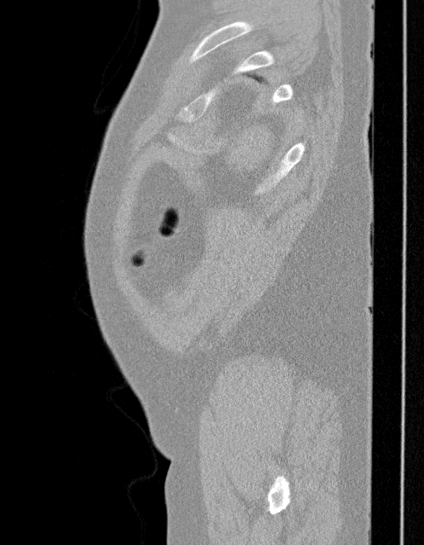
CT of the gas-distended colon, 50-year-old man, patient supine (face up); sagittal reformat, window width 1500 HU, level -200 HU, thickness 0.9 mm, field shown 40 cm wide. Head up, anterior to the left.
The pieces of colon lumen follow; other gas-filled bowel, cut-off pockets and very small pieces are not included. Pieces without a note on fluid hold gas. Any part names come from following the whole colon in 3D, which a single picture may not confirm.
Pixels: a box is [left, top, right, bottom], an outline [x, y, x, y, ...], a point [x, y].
The plane lies 16 cm left of the midline. The open lumen of the colon shows in one place.
1. Descending colon: [166, 212, 175, 226]; 0.7 cm wide.